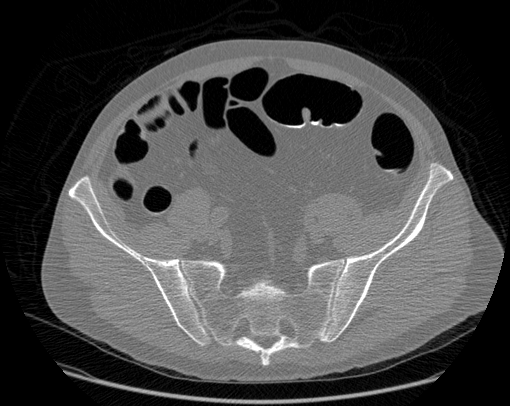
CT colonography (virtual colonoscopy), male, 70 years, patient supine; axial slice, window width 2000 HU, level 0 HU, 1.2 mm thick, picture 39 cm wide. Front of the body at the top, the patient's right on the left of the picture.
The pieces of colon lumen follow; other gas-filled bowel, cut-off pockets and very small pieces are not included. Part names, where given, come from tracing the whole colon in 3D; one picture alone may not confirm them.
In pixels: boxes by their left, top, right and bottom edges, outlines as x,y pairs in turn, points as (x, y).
Level: about 8 cm below the iliac crests. The open lumen of the colon shows in 2 places.
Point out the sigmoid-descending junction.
On the patient's left, (l=372, t=114, r=413, b=168), 2.8 cm wide, gas-filled, no fluid.
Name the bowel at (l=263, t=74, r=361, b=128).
Sigmoid colon, 3.1 cm wide, under 5% fluid, tagged (840 HU), up to 5 mm deep, fluid at (l=310, t=119, r=320, b=124) and (l=293, t=122, r=305, b=128).